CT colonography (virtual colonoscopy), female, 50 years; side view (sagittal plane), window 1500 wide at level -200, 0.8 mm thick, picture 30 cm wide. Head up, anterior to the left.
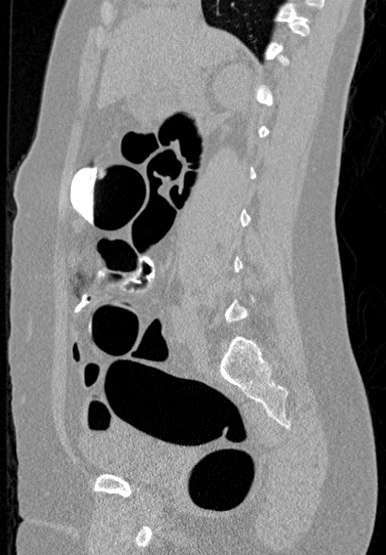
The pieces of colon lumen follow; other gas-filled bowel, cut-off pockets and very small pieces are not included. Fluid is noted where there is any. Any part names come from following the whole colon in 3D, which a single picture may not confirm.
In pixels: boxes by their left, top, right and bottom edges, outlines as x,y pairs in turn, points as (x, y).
Patient prone (face down): fluid settles along the anterior wall.
The plane lies 3 cm right of the midline. Colon lumen: 4 pieces.
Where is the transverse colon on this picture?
(l=69, t=166, r=145, b=229), 3.9 cm wide, fluid fills about 30%, contrast-tagged, about 800 HU, up to 23 mm deep, fluid at (l=69, t=176, r=97, b=222).
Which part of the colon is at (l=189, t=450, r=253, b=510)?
Rectum, 4.4 cm wide.
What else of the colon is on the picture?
Sigmoid colon, (l=89, t=305, r=137, b=354), 3.5 cm wide, a trace of fluid.
Sigmoid colon near the rectum, outline (118,360,134,361,176,378,194,380,221,393,236,408,244,438,229,439,226,425,213,439,182,444,127,422,112,409,105,391,107,372), 5.0 cm wide.